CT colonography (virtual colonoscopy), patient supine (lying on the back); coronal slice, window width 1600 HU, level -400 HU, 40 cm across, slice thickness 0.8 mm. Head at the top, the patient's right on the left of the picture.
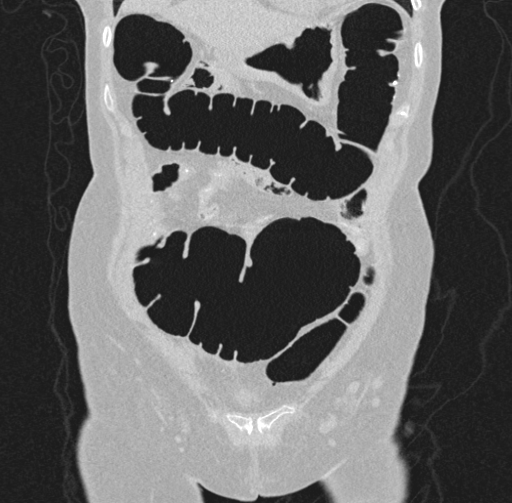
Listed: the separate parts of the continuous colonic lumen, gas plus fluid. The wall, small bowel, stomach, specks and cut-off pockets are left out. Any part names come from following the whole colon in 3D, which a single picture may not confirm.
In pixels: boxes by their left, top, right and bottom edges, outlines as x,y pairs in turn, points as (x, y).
The open lumen of the colon shows in 7 places.
1. Loop of colon, on the patient's right: (l=114, t=14, r=191, b=80); 3.7 cm wide; no fluid.
2. Loop of colon, across the midline: outline (184,90,208,96,209,111,218,94,232,95,233,108,237,98,251,99,251,116,260,100,270,103,270,113,274,106,278,112,282,104,292,107,304,117,300,129,318,123,335,152,342,143,355,146,370,161,371,172,345,195,312,199,293,189,294,176,284,183,272,175,271,157,266,168,256,166,252,154,247,161,238,158,236,145,229,155,222,155,219,145,215,153,201,151,200,139,191,149,183,140,176,150,170,144,154,147,137,124,142,116,134,115,135,96,162,96,162,111,169,116,169,99); 4.0 cm wide; gas-filled, no fluid.
3. Loop of colon, across the midline: (l=133, t=217, r=359, b=362); 7.7 cm wide; no fluid.
4. Loop of colon, on the patient's right: (l=138, t=79, r=169, b=92); 1.1 cm wide; gas only.
5. Loop of colon, on the patient's left: outline (334,319,341,322,345,329,325,357,307,376,284,381,274,381,268,376,269,363,302,336); 2.6 cm wide; filled with gas.
6. Loop of colon, on the patient's left: (l=338, t=4, r=401, b=149); 4.0 cm wide; gas only.
7. Loop of colon, on the patient's left: outline (356,293,362,295,363,304,361,308,358,310,358,314,355,318,352,321,347,322,339,315,339,313,344,306,349,303,348,301,351,298,351,296); 1.2 cm wide; filled with gas.